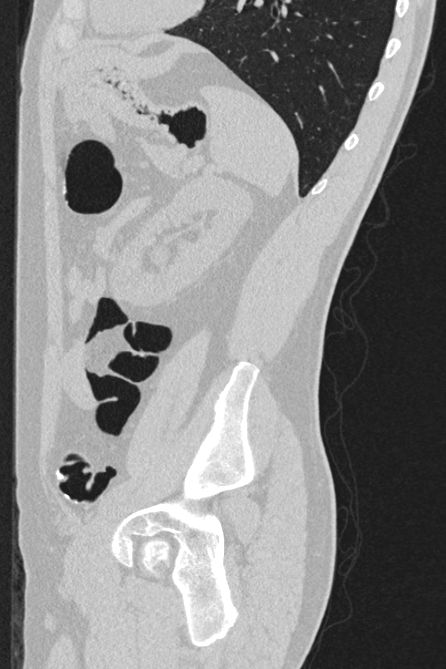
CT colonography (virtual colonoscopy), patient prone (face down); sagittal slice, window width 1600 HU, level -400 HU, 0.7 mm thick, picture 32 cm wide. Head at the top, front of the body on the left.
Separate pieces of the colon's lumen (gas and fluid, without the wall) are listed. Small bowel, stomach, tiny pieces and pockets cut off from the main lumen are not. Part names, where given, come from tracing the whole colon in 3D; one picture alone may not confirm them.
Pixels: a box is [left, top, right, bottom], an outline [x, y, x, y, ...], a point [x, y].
The plane lies 7 cm left of the midline. The open lumen of the colon shows in 2 places.
| Part | Place | Width | Content |
| --- | --- | --- | --- |
| sigmoid colon | outline [78, 462, 87, 464, 82, 467, 81, 472, 84, 475, 90, 473, 84, 484, 84, 489, 88, 492, 91, 490, 95, 482, 95, 476, 98, 473, 104, 473, 108, 466, 115, 471, 115, 474, 109, 478, 104, 489, 94, 500, 83, 499, 79, 501, 72, 499, 60, 487, 61, 483, 69, 479, 68, 473, 64, 474, 60, 471, 61, 467, 70, 466] | 1.4 cm | gas, with bright residue at its wall |
| transverse colon | [66, 141, 121, 213] | 3.8 cm | gas-filled, no fluid |